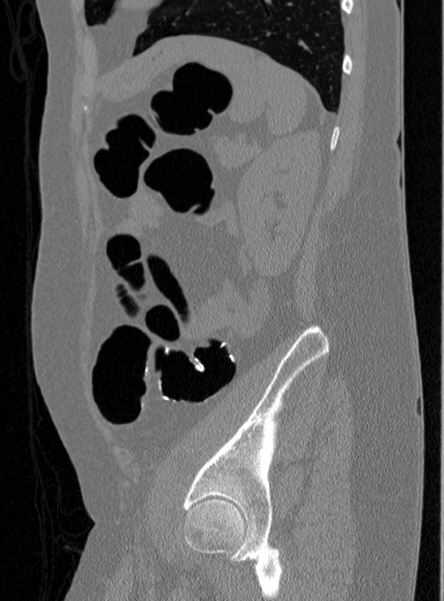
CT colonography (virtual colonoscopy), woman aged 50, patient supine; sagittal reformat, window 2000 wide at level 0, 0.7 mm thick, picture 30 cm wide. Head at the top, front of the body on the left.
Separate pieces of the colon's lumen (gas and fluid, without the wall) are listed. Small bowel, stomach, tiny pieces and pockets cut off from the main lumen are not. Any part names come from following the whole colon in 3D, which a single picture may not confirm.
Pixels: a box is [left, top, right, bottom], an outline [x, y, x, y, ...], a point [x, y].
The plane lies 7 cm left of the midline. The open lumen of the colon shows in 5 places.
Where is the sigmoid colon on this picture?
[93, 325, 149, 423], 3.3 cm wide, filled with gas.
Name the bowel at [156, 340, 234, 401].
Sigmoid-descending junction, 2.4 cm wide, gas, with bright residue at its wall.
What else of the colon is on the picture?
Transverse colon near the left colic (splenic) flexure, outline [128, 116, 141, 118, 153, 132, 154, 139, 151, 146, 138, 139, 148, 154, 137, 167, 134, 192, 126, 197, 119, 197, 101, 181, 94, 158, 101, 149, 109, 150, 107, 134, 118, 128, 119, 120], 2.6 cm wide, gas only.
Descending colon, [145, 149, 213, 212], 3.5 cm wide, gas only.
Descending colon running into the left colic (splenic) flexure, outline [190, 63, 220, 73, 229, 83, 231, 94, 221, 111, 207, 108, 211, 118, 205, 127, 195, 127, 192, 133, 179, 134, 161, 127, 159, 114, 151, 105, 159, 92, 173, 91, 175, 72], 3.0 cm wide, no fluid.